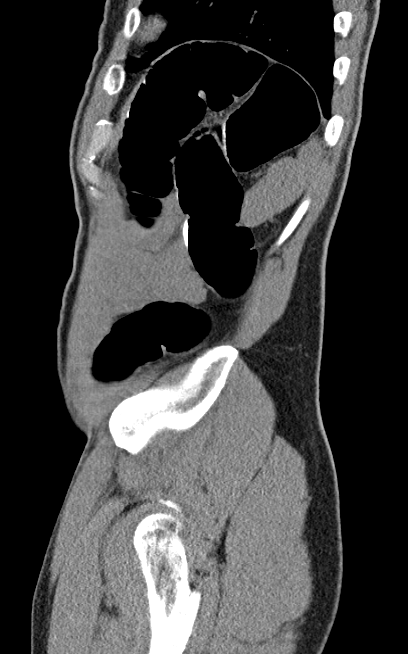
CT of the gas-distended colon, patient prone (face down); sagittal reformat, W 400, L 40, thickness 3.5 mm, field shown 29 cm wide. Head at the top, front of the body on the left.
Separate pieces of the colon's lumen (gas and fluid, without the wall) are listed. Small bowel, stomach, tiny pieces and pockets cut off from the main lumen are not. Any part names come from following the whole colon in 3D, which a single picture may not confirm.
Positions are pixels; a box gives two corners and an outline is an SVG path.
The plane lies 10 cm left of the midline. The open lumen of the colon shows in 5 places.
1. Colon: outline M159 303L183 305L200 314L205 327L199 337L178 348H169L160 342L158 355L145 358L119 374L101 373L96 362L98 349L114 326L145 307Z; 3.2 cm wide; gas only.
2. Colon: outline M194 43L230 45L248 58L255 53L265 60L263 70L243 92L230 91L229 103L217 109L209 105L207 92L197 88L195 95L202 101L203 113L174 140L173 154L164 159L169 164L170 187L162 196L133 189L126 182L120 150L133 102L141 86L149 85L147 77L159 61L185 45L191 55Z; 4.2 cm wide; gas-filled, no fluid.
3. Colon: x1=130 y1=194 x2=157 y2=215; 1.3 cm wide; no fluid.
4. Colon: x1=177 y1=138 x2=255 y2=294; 4.1 cm wide; under 5% fluid, contrast-tagged, about 470 HU, up to 4 mm deep, fluid at x1=184 y1=222 x2=189 y2=245.
5. Colon: outline M277 65L299 77L313 94L317 122L303 139L239 170L229 156L230 118L255 95L269 69Z; 4.6 cm wide; gas-filled, no fluid.